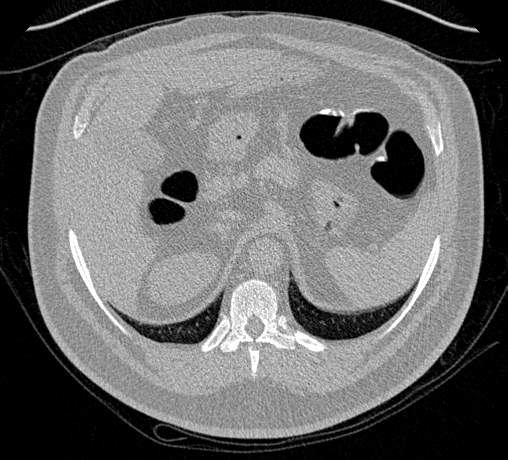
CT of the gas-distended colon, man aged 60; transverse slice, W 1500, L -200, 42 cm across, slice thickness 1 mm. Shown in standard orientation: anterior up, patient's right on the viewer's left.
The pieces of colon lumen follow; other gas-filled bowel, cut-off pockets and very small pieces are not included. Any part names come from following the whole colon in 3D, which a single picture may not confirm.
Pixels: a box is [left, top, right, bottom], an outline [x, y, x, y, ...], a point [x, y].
Position: prone (lying on the front), as the fluid layers on the anterior side.
Level: about 18 cm above the top of the iliac crests. 4 separate pieces of colon lumen.
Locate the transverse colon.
Transverse colon running into the right colic (hepatic) flexure, on the patient's right, [162, 171, 197, 201], 2.3 cm wide, gas-filled, no fluid; on the patient's left, [300, 109, 387, 158], 2.7 cm wide, about 5% fluid, tagged bright, near 530 HU, up to 6 mm deep, fluid at [354, 109, 365, 114] and [318, 110, 343, 116].
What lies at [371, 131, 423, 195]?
Splenic flexure, 3.1 cm wide, gas-filled; some tagged residue lies along the wall.
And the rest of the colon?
Right colic (hepatic) flexure, on the patient's right, [149, 199, 184, 223], 2.0 cm wide, filled with gas.